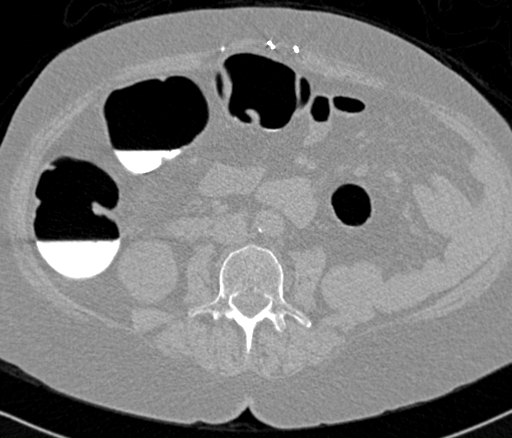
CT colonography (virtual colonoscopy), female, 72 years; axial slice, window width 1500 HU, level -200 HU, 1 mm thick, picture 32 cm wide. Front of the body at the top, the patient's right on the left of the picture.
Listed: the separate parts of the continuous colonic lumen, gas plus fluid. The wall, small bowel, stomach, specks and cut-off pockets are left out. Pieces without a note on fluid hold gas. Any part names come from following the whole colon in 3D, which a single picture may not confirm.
Pixels: a box is [left, top, right, bottom], an outline [x, y, x, y, ...], a point [x, y].
Position: supine, as the fluid layers on the posterior side.
Level: about 4 cm above the top of the iliac crests. The open lumen of the colon shows in 5 places.
Colonic loop, on the patient's right, at [34, 158, 118, 278]: 4.2 cm wide, fluid fills about 30%, tagged bright, near 920 HU, up to 26 mm deep, fluid at [38, 237, 118, 278]. Colonic loop, on the patient's right, at [105, 77, 207, 172]: 5.0 cm wide, about 15% fluid, tagged (1050 HU), up to 17 mm deep, fluid at [116, 146, 180, 172]. Colonic loop, near the midline, at [225, 54, 295, 127]: 3.2 cm wide. Colonic loop, on the patient's left, at [301, 79, 309, 102]: 0.6 cm wide. Colonic loop, on the patient's left, at [332, 185, 370, 224]: 2.2 cm wide.